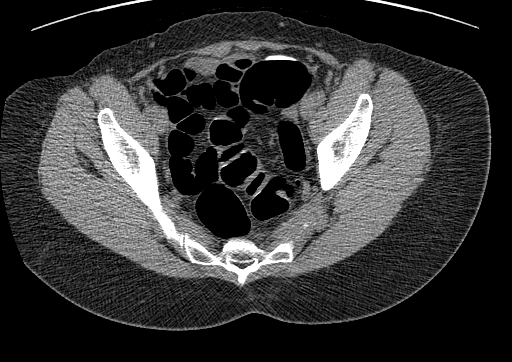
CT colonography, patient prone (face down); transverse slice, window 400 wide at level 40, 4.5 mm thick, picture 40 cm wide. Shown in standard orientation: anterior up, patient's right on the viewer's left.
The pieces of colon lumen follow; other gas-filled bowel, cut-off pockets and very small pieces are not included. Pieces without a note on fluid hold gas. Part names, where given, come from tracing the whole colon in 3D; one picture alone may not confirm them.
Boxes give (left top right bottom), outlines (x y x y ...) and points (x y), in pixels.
Level: about 10 cm below the top of the iliac crests. Colon lumen: 9 pieces.
1. Rectosigmoid region: (197 185 248 235); 3.1 cm wide.
2. Sigmoid colon, on the patient's right: (211 121 240 143); 1.7 cm wide.
3. Sigmoid colon, near the midline: (222 145 242 159); 0.5 cm wide.
4. Sigmoid colon, near the midline: outline (244 154 251 156 255 162 254 167 251 172 242 177 239 182 228 182 222 176 223 168 233 164 237 160 242 159); 1.4 cm wide.
5. Sigmoid colon, near the midline: (230 110 245 123); 0.8 cm wide.
6. Sigmoid colon, near the midline: (241 56 305 109); 3.2 cm wide; 5% of it is fluid, tagged (740 HU), up to 4 mm deep, fluid at (267 56 289 60).
7. Sigmoid colon, near the midline: (247 176 262 192); 0.5 cm wide.
8. Sigmoid colon, near the midline: outline (273 182 276 185 273 185 269 189 271 190 270 192 275 196 283 199 287 203 286 207 278 213 265 218 259 218 254 214 252 210 252 202 270 183); 1.9 cm wide.
9. Sigmoid colon, on the patient's left: (281 125 304 169); 1.6 cm wide.
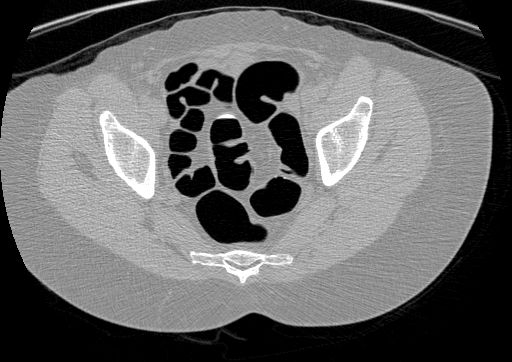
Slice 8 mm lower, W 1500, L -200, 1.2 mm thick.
6 separate pieces of colon lumen.
1. Rectosigmoid region: outline (212 191 222 192 237 201 244 209 248 221 265 230 263 238 221 242 212 237 201 224 196 211 197 203); 3.3 cm wide.
2. Sigmoid colon, on the patient's right: (211 119 241 143); 1.7 cm wide; gas, with bright residue at its wall.
3. Sigmoid colon, near the midline: (213 143 250 189); 1.9 cm wide.
4. Sigmoid colon, near the midline: (236 62 297 122); 2.6 cm wide.
5. Sigmoid colon, near the midline: (250 177 300 216); 2.6 cm wide.
6. Sigmoid colon, on the patient's left: outline (281 113 293 117 297 122 307 158 307 171 304 175 298 174 281 160 283 149 277 143 271 131 272 129 269 127 272 119); 2.1 cm wide.
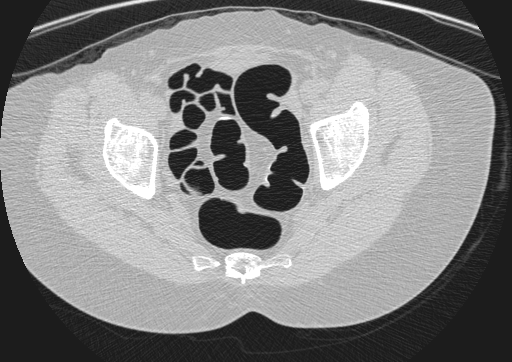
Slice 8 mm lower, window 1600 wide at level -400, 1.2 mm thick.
The open lumen of the colon shows in 3 places.
1. Rectosigmoid region, near the midline: (199 198 280 248); 3.2 cm wide.
2. Sigmoid colon, near the midline: (211 120 247 189); 2.2 cm wide.
3. Sigmoid colon, near the midline: outline (263 65 277 65 289 74 290 82 284 93 265 94 267 100 278 103 269 117 273 119 284 110 293 115 308 165 304 182 290 179 301 189 301 195 294 206 283 210 263 207 254 200 254 194 260 186 271 185 268 177 274 173 272 164 288 147 284 144 276 148 266 136 250 127 235 101 239 77); 2.5 cm wide.